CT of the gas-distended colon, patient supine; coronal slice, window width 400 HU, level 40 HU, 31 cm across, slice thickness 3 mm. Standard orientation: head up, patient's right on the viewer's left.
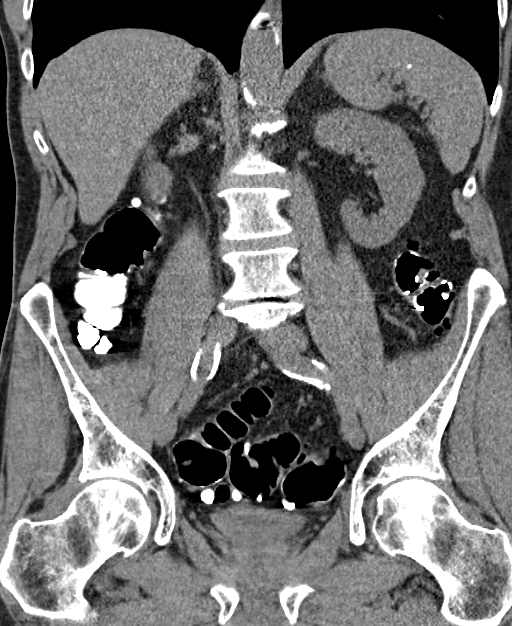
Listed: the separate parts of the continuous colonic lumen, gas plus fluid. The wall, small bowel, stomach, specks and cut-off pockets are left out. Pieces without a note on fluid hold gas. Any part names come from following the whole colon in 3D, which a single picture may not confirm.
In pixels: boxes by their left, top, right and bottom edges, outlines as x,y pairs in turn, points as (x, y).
Colon lumen: 11 pieces.
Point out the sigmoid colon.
On the patient's right, outline (180,443,193,443,208,453,215,453,222,456,224,459,222,475,208,483,196,483,195,481,187,480,182,474,184,471,192,468,194,459,191,453,177,457,176,446), 1.8 cm wide; near the midline, (l=204, t=426, r=228, b=447), 0.8 cm wide; near the midline, (l=218, t=413, r=245, b=435), 0.9 cm wide; near the midline, outline (236,444,241,444,239,457,247,462,250,471,255,472,261,470,260,462,253,453,250,453,255,446,265,449,275,472,273,485,269,481,265,486,267,495,260,488,256,496,249,495,235,485,231,478,231,467,233,461,232,451), 1.3 cm wide, gas, with bright residue at its wall; near the midline, (l=233, t=405, r=250, b=422), 0.5 cm wide; near the midline, (l=243, t=390, r=268, b=414), 1.2 cm wide; near the midline, outline (284,434,290,434,298,444,298,448,295,455,291,460,286,461,286,466,269,445,272,439,274,441,277,441), 1.4 cm wide; on the patient's left, (l=284, t=466, r=337, b=501), 1.9 cm wide.
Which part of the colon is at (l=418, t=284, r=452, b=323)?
Sigmoid-descending junction, 1.2 cm wide, gas, with bright residue at its wall.
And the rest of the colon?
Ascending colon, on the patient's right, outline (124,210,139,211,156,235,150,247,141,249,140,262,128,262,122,273,122,301,109,307,120,312,117,323,107,329,102,328,102,323,92,324,95,329,99,327,99,336,110,344,106,351,98,352,95,344,88,348,79,336,79,329,87,326,88,309,77,300,76,286,80,274,99,268,82,262,88,244,95,236,104,235,107,221), 2.6 cm wide, fluid fills about 50%, tagged bright, near 1510 HU, fluid at (l=75, t=269, r=124, b=352).
Sigmoid-descending junction, on the patient's left, outline (403,254,409,254,410,256,414,256,415,258,420,259,423,263,428,264,419,264,413,276,413,281,417,285,412,290,409,290,408,288,404,290,403,287,400,285,400,281,398,278,397,268,398,264,401,262), 1.1 cm wide, gas, with bright residue at its wall.